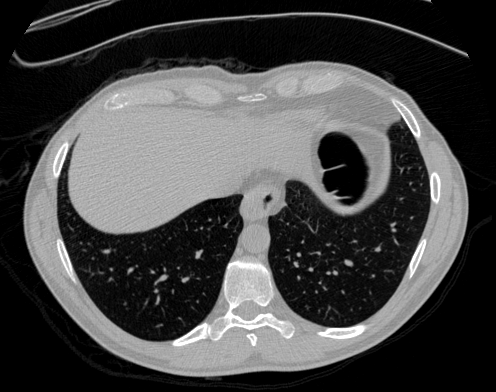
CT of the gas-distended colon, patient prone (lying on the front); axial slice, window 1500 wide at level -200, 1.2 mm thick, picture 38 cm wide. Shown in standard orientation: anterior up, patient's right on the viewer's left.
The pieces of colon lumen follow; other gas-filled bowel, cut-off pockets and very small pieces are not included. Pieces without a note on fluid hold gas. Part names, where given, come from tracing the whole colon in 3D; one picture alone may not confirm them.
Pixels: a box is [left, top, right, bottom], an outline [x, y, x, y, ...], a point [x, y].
Level: about 22 cm above the top of the iliac crests. The open lumen of the colon shows in one place.
1. Splenic flexure, on the patient's left: [318, 133, 366, 204]; 2.3 cm wide.